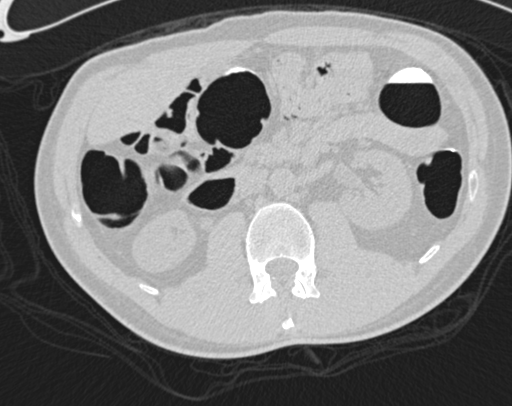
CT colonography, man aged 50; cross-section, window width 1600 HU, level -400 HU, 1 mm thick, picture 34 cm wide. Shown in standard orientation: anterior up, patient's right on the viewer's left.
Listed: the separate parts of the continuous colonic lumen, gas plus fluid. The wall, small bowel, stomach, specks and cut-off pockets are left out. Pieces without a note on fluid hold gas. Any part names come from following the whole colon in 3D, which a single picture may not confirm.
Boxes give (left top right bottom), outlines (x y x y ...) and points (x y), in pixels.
Patient prone (lying on the front): fluid settles along the anterior wall.
Height: about 9 cm above the iliac crests. The open lumen of the colon shows in 5 places.
1. Ascending colon near the hepatic flexure, on the patient's right: (81 151 146 226); 2.9 cm wide.
2. Hepatic flexure, on the patient's right: (160 168 185 189); 1.0 cm wide.
3. Transverse colon, on the patient's right: (197 67 269 147); 4.1 cm wide; under 5% fluid, contrast-tagged, about 460 HU, up to 6 mm deep, fluid at (225 67 249 75).
4. Transverse colon near the splenic flexure, on the patient's left: (380 68 439 126); 3.5 cm wide; 20% of it is fluid, tagged bright, near 1430 HU, up to 11 mm deep, fluid at (388 68 431 84).
5. Descending colon near the splenic flexure, on the patient's left: (417 151 460 217); 2.4 cm wide.